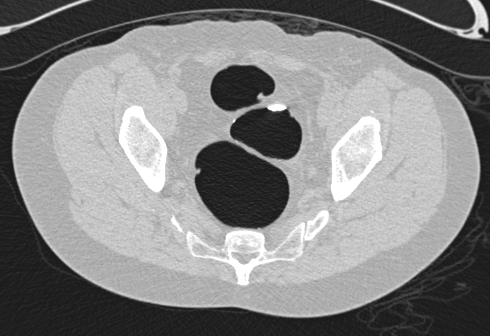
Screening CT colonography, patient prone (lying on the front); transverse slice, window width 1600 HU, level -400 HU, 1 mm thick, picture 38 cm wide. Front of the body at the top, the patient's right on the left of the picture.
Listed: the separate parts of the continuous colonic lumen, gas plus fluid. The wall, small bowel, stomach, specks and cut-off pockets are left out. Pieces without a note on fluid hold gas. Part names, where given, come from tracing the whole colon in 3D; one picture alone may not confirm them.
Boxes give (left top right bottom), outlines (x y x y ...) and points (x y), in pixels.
Level: about 9 cm below the top of the iliac crests. The open lumen of the colon shows in 3 places.
| Part | Side | Place | Width | Content |
| --- | --- | --- | --- | --- |
| upper rectum or lowest sigmoid colon | across the midline | (195 141 288 227) | 5.7 cm | gas |
| sigmoid colon | near the midline | (211 66 273 110) | 3.2 cm | gas |
| sigmoid colon | near the midline | (230 104 300 158) | 3.7 cm | about 5% fluid, tagged (1350 HU), up to 7 mm deep, fluid at (268 104 285 112) |